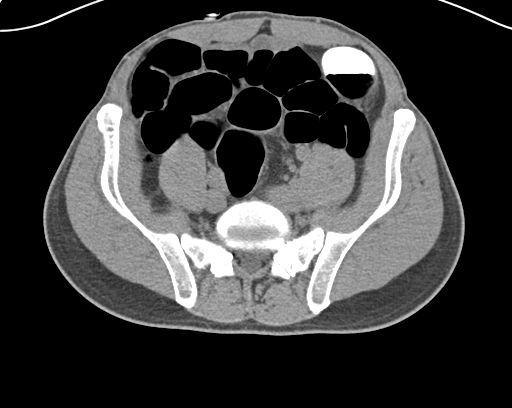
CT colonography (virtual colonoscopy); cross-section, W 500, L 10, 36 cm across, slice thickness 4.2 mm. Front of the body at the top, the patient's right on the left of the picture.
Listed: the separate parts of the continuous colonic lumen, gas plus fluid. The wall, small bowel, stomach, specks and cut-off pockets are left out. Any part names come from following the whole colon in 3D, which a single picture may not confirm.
Pixels: a box is [left, top, right, bottom], an outline [x, y, x, y, ...], a point [x, y].
The fluid lies against the front wall of the bowel, so the patient is prone.
The slice lies about 5 cm below the top of the iliac crests. The open lumen of the colon shows in 3 places.
1. Colon, near the midline: [218, 131, 263, 194]; 2.9 cm wide; gas only.
2. Colon, near the midline: [229, 89, 279, 129]; 2.7 cm wide; filled with gas.
3. Colon, on the patient's left: [326, 47, 370, 95]; 2.8 cm wide; fluid fills about 70%, contrast-tagged, about 600 HU, up to 21 mm deep, fluid at [326, 47, 370, 76].